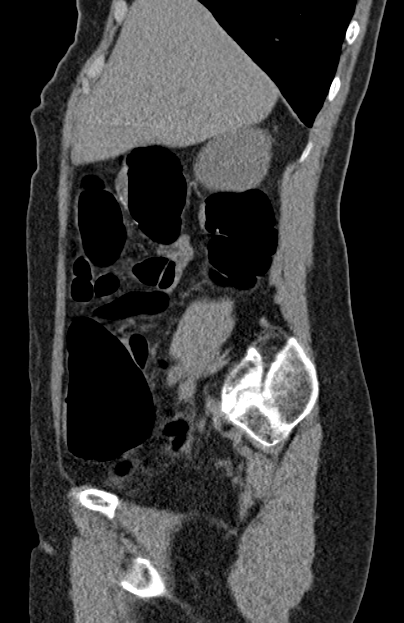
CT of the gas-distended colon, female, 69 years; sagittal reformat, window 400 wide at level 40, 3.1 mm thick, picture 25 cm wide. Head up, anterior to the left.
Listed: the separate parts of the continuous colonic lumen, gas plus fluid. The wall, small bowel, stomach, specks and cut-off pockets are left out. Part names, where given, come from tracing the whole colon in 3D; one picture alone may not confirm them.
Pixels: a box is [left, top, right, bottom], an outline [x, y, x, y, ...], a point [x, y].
Position: prone (lying on the front), as the fluid layers on the anterior side.
The plane lies 6 cm right of the midline. 4 separate pieces of colon lumen.
| Part | Place | Width | Content |
| --- | --- | --- | --- |
| cecum | [61, 320, 152, 458] | 5.2 cm | under 5% fluid, untagged (10 HU), up to 5 mm deep, fluid at [61, 404, 68, 442] |
| transverse colon | [76, 192, 122, 263] | 2.6 cm | gas only |
| transverse colon near the right colic (hepatic) flexure | [114, 148, 184, 240] | 3.5 cm | fluid fills about 10%, untagged (40 HU), up to 12 mm deep, fluid at [114, 165, 132, 206] |
| right colic (hepatic) flexure running into the ascending colon | [207, 192, 275, 284] | 3.0 cm | filled with gas |